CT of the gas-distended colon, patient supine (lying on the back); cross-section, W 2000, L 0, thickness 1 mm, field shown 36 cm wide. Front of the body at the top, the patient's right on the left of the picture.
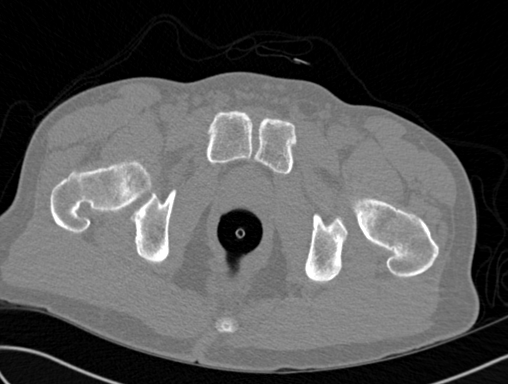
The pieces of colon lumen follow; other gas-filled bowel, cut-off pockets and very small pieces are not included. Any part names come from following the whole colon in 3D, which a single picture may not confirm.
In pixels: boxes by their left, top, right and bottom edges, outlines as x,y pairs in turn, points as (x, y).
The slice lies about 17 cm below the iliac crests. One piece of colon lumen.
Rectum, near the midline, at (l=218, t=211, r=261, b=262): 3.0 cm wide, filled with gas.